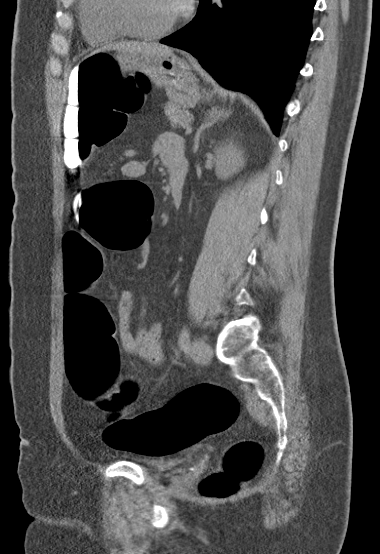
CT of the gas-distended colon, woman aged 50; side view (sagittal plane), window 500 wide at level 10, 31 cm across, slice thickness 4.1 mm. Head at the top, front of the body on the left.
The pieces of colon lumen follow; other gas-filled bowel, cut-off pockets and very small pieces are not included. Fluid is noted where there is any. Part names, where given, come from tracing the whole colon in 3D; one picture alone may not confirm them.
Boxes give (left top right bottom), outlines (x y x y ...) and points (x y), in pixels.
The fluid lies against the front wall of the bowel, so the patient is prone (face down).
The plane lies 4 cm left of the midline. The open lumen of the colon shows in 9 places.
1. Sigmoid colon: (63 231 101 290); 3.0 cm wide.
2. Transverse colon: outline (98 55 111 59 120 81 132 79 133 89 141 94 142 101 132 111 112 107 112 112 125 115 122 130 100 144 91 142 79 160 65 160 68 138 64 121 70 104 70 77 76 67); 4.2 cm wide; fluid fills about 25%, tagged bright, near 720 HU, up to 15 mm deep, fluid at (64 67 81 160).
3. Sigmoid colon: (64 296 117 395); 4.2 cm wide.
4. Transverse colon: (74 181 152 248); 4.5 cm wide; 5% of it is fluid, tagged bright, near 390 HU, up to 9 mm deep, fluid at (74 194 84 220).
5. Sigmoid colon near the rectum: outline (199 385 222 389 237 404 237 414 225 428 165 454 114 447 105 440 104 432 111 425 165 408 182 392); 4.0 cm wide.
6. Sigmoid colon: (115 386 134 402); 0.9 cm wide.
7. Transverse colon: (137 74 148 90); 0.6 cm wide.
8. Rectum: (202 475 236 495); 1.6 cm wide.
9. Rectum: (225 443 261 478); 2.5 cm wide.